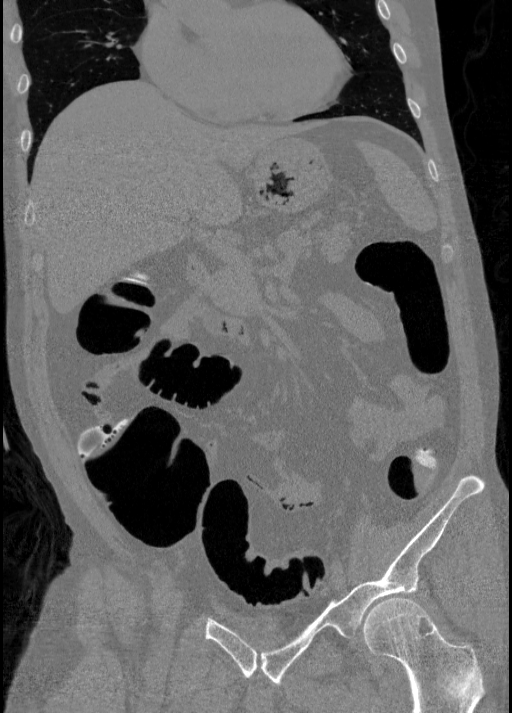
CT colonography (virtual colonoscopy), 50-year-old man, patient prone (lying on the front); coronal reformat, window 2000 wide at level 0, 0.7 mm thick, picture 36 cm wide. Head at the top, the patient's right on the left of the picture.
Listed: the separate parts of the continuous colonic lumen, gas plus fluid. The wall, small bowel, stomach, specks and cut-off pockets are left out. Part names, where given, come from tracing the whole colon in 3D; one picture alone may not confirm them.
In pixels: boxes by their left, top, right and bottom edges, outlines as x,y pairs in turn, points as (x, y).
The open lumen of the colon shows in 8 places.
Transverse colon, on the patient's right, at (l=77, t=295, r=149, b=353): 3.3 cm wide, filled with gas. Cecum, on the patient's right, at outline (122,420,126,420,127,424,119,428,109,437,109,439,99,443,87,455,83,455,82,453,78,452,78,443,82,434,87,429,93,426,100,426,104,423,111,423,112,421,120,423): 1.3 cm wide, both gas and fluid. Cecum, on the patient's right, at outline (150,407,169,413,179,427,166,466,173,464,181,442,189,440,204,454,208,470,209,484,196,507,193,529,167,546,150,545,129,532,110,509,113,502,108,500,108,494,90,480,85,465,113,448,138,413): 5.5 cm wide, no fluid. Transverse colon running into the hepatic flexure, on the patient's right, at outline (119,282,122,282,123,284,132,284,147,288,150,294,153,296,153,303,151,305,141,304,129,300,123,295,117,294,113,291,113,289,115,285,117,285): 1.2 cm wide, gas, with bright residue at its wall. Transverse colon, on the patient's right, at outline (163,341,169,343,162,354,164,358,169,358,178,347,190,344,198,352,191,362,193,368,200,365,202,358,221,357,228,361,231,370,238,368,239,378,214,402,207,400,202,408,198,404,188,406,186,400,183,403,177,401,176,392,170,399,162,397,161,387,157,392,150,389,155,378,152,377,146,385,141,381,140,371,143,361): 2.6 cm wide, filled with gas. Sigmoid colon, across the midline, at outline (227,480,236,482,246,500,245,561,251,563,262,558,262,573,266,577,275,568,287,569,292,559,303,563,304,558,317,558,323,573,315,577,313,586,303,565,301,588,294,596,278,603,257,600,253,605,220,579,203,542,203,516,210,492): 3.1 cm wide, gas-filled, no fluid. Descending colon running into the left colic (splenic) flexure, on the patient's left, at outline (405,241,416,245,432,263,441,297,448,352,444,366,433,373,418,368,411,358,394,292,364,280,355,268,365,247): 3.6 cm wide, no fluid. Junction of the sigmoid and descending colon, on the patient's left, at (l=388, t=457, r=415, b=498): 1.6 cm wide, gas-filled, no fluid.